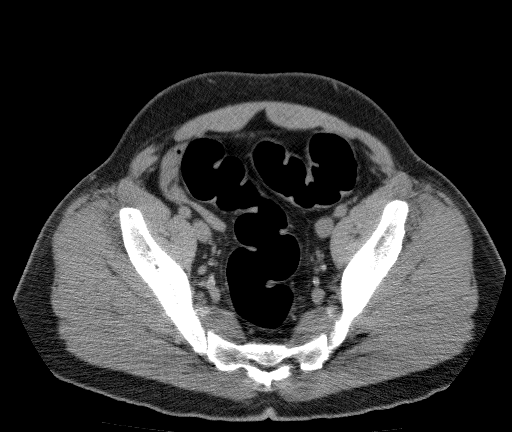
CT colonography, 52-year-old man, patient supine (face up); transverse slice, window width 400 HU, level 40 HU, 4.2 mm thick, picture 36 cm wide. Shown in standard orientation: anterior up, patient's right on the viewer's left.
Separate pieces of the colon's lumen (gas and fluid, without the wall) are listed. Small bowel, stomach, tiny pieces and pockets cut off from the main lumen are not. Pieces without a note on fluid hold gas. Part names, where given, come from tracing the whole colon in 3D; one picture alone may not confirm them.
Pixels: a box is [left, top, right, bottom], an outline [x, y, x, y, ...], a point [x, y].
Level: about 9 cm below the top of the iliac crests. Colon lumen: 3 pieces.
Sigmoid colon, on the patient's right, at outline [205, 140, 215, 142, 221, 149, 220, 154, 211, 161, 210, 168, 216, 173, 226, 160, 236, 160, 242, 170, 237, 187, 240, 189, 248, 186, 257, 201, 227, 207, 220, 204, 217, 193, 208, 198, 199, 198, 192, 192, 184, 176, 183, 161, 191, 145]: 2.1 cm wide. Rectum near the sigmoid colon, near the midline, at [228, 202, 298, 325]: 2.8 cm wide. Sigmoid colon, on the patient's left, at outline [321, 135, 335, 136, 347, 145, 355, 165, 353, 183, 350, 188, 338, 188, 338, 197, 334, 201, 314, 201, 305, 206, 293, 194, 286, 194, 265, 180, 255, 155, 262, 145, 280, 147, 280, 164, 287, 168, 291, 160, 298, 161, 304, 170, 302, 183, 308, 188, 316, 182, 313, 169, 321, 168, 311, 150, 313, 140]: 2.4 cm wide.
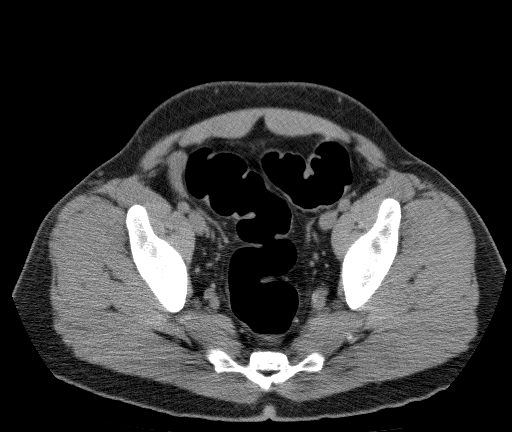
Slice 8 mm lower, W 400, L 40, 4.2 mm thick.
The open lumen of the colon shows in 2 places.
Stretch from the rectum to the sigmoid colon, near the midline, at outline [201, 151, 202, 162, 212, 162, 222, 154, 237, 157, 245, 165, 239, 178, 245, 181, 251, 173, 256, 176, 263, 189, 288, 211, 287, 229, 274, 232, 270, 240, 291, 245, 293, 261, 284, 270, 262, 274, 256, 280, 261, 285, 287, 284, 296, 294, 295, 309, 281, 331, 257, 330, 234, 311, 230, 287, 234, 255, 247, 248, 260, 250, 268, 244, 240, 235, 239, 223, 254, 220, 254, 209, 243, 213, 235, 209, 224, 214, 213, 207, 209, 192, 197, 196, 189, 189, 189, 163]: 3.3 cm wide. Sigmoid colon, on the patient's left, at outline [327, 144, 335, 145, 345, 153, 348, 172, 348, 179, 342, 184, 340, 194, 331, 202, 303, 206, 295, 202, 266, 171, 264, 161, 269, 156, 273, 155, 278, 161, 282, 161, 288, 154, 297, 156, 303, 163, 301, 179, 306, 182, 315, 177, 312, 161, 323, 160, 318, 149]: 2.2 cm wide.
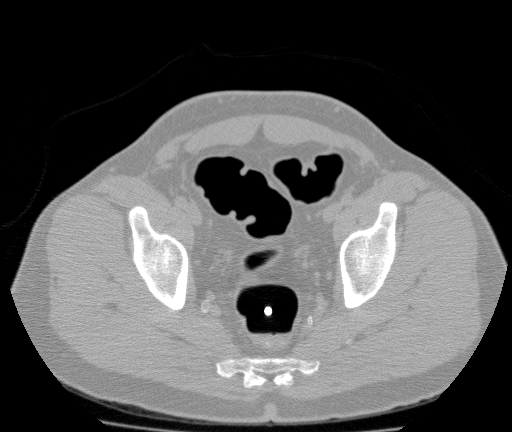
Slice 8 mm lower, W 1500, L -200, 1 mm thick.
The open lumen of the colon shows in 4 places.
Sigmoid colon near the rectum, near the midline, at outline [226, 157, 243, 164, 238, 171, 241, 176, 249, 170, 260, 173, 267, 186, 287, 201, 290, 217, 283, 232, 256, 237, 247, 229, 256, 221, 253, 214, 238, 219, 234, 209, 224, 214, 214, 208, 195, 176, 204, 160]: 2.8 cm wide. Rectum, near the midline, at [238, 286, 296, 350]: 3.4 cm wide, about 20% fluid, untagged (50 HU), up to 14 mm deep, fluid at [251, 331, 289, 350]. Upper rectum or lowest sigmoid colon, near the midline, at [247, 253, 265, 267]: 0.8 cm wide. Sigmoid colon, on the patient's left, at outline [329, 155, 339, 156, 342, 164, 341, 170, 330, 193, 314, 201, 306, 202, 295, 198, 289, 187, 274, 171, 279, 162, 296, 159, 300, 164, 300, 174, 305, 177, 309, 169, 312, 172, 317, 170, 315, 163, 317, 157]: 1.9 cm wide.